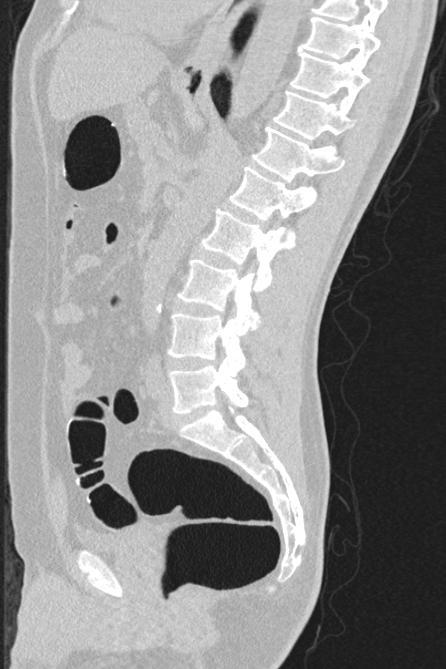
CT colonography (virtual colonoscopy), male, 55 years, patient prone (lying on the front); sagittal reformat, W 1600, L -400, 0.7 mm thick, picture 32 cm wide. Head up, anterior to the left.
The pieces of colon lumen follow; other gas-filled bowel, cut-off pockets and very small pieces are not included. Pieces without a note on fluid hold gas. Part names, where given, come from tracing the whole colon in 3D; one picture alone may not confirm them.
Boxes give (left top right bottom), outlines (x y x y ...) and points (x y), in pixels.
The plane lies 1 cm left of the midline. Colon lumen: 7 pieces.
1. Transverse colon: (65 115 119 190); 3.9 cm wide.
2. Sigmoid colon: (69 421 104 473); 2.5 cm wide.
3. Sigmoid colon: (75 402 102 418); 1.1 cm wide.
4. Sigmoid colon: (81 471 103 487); 0.8 cm wide.
5. Sigmoid colon: outline (103 484 109 485 113 491 132 506 135 512 135 521 116 527 108 525 96 515 91 505 92 500 90 494); 2.2 cm wide.
6. Rectum near the sigmoid colon: (128 450 272 520); 4.3 cm wide.
7. Rectum: (162 523 279 597); 4.7 cm wide.